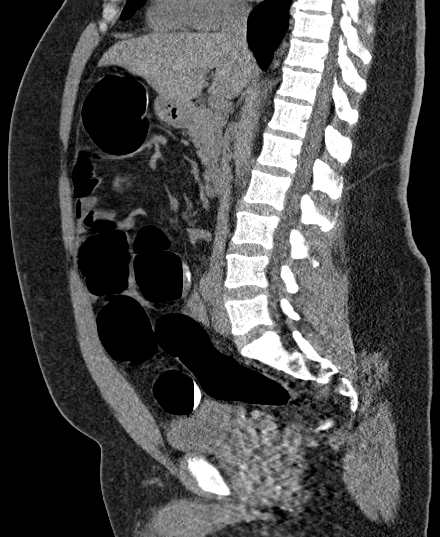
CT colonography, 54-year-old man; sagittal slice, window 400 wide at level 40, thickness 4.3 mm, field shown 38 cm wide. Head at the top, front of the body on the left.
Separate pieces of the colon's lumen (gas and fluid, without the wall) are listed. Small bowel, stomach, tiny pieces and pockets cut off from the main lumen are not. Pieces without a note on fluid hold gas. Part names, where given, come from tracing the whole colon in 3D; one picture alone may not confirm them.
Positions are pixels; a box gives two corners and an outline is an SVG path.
Position: supine (lying on the back), as the fluid layers on the back side.
The plane lies in the midline. Colon lumen: 8 pieces.
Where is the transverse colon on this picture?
x1=83 y1=76 x2=145 y2=153, 4.8 cm wide.
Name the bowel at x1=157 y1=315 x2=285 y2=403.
Rectum near the sigmoid colon, 3.5 cm wide.
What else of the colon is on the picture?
Cecum near the ascending colon, x1=79 y1=232 x2=126 y2=294, 3.9 cm wide.
Sigmoid colon, x1=98 y1=297 x2=154 y2=360, 4.3 cm wide.
Cecum-ascending junction, x1=135 y1=228 x2=167 y2=251, 1.9 cm wide.
Cecum near the ascending colon, x1=135 y1=252 x2=189 y2=299, 4.0 cm wide, 10% of it is fluid, untagged (80 HU), up to 9 mm deep, fluid at x1=180 y1=264 x2=189 y2=295.
Sigmoid colon, x1=154 y1=372 x2=200 y2=413, 3.2 cm wide, about 10% fluid, tagged (510 HU), up to 8 mm deep, fluid at x1=192 y1=384 x2=200 y2=408.
Rectum, x1=320 y1=420 x2=331 y2=427, 0.6 cm wide, fluid-filled, almost no gas.